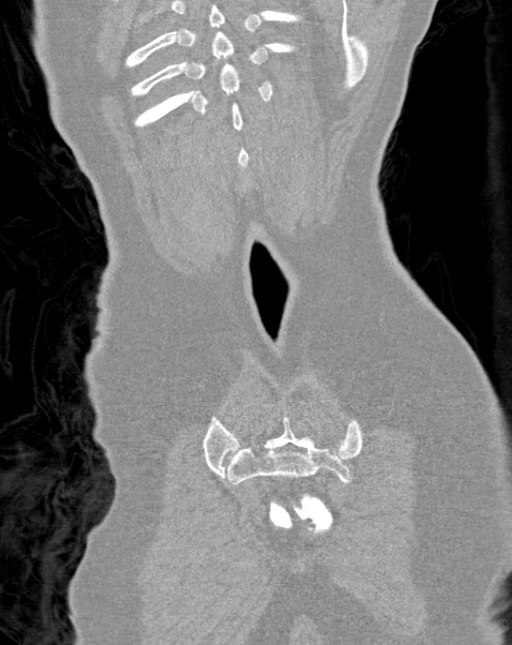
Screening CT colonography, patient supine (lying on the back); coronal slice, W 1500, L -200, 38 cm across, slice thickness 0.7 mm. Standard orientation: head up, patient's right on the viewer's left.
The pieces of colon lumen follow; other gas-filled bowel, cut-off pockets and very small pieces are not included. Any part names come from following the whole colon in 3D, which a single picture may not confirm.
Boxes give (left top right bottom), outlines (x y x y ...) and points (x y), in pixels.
Colon lumen: 2 pieces.
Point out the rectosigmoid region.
(270 503 290 527), 1.2 cm wide, fluid-filled, almost no gas, contrast-tagged, about 900 HU; rectum near the sigmoid colon, outline (305 495 319 499 328 510 332 519 328 529 324 531 317 531 316 533 314 531 306 530 305 527 311 523 311 520 301 519 294 508 300 505 300 500), 1.8 cm wide, fluid-filled, almost no gas, tagged bright, near 710 HU.